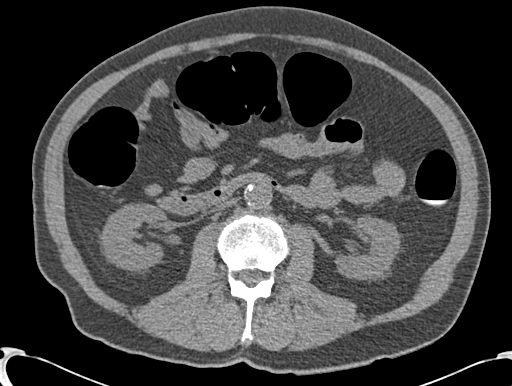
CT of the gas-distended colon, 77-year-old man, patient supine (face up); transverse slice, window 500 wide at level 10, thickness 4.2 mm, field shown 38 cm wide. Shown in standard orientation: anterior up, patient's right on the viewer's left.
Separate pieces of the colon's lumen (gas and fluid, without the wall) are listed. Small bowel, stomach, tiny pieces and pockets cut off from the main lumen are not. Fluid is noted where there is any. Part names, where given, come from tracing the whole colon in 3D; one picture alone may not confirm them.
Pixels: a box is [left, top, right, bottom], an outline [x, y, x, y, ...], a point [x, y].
The slice lies about 7 cm above the iliac crests. 4 separate pieces of colon lumen.
1. Colon, on the patient's right: [69, 108, 136, 184]; 3.6 cm wide.
2. Colon, near the midline: [177, 53, 277, 123]; 3.7 cm wide.
3. Colon, on the patient's left: [284, 54, 350, 124]; 4.3 cm wide.
4. Colon, on the patient's left: [417, 152, 454, 204]; 2.8 cm wide; fluid fills about 10%, tagged (250 HU), up to 5 mm deep, fluid at [423, 198, 446, 204].